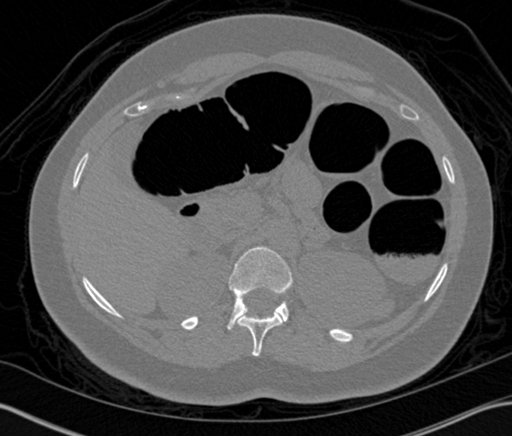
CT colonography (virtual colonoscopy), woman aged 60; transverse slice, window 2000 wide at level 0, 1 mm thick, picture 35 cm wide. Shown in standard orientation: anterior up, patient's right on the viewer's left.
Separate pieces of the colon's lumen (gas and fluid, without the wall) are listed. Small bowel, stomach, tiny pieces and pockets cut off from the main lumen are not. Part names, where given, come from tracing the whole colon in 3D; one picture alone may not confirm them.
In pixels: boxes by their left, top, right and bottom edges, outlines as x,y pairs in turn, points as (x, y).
Patient supine (face up): fluid settles along the posterior wall.
Height: about 14 cm above the iliac crests. Colon lumen: 5 pieces.
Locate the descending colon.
On the patient's left, (l=369, t=199, r=444, b=284), 4.8 cm wide, fluid fills about 30%, untagged (40 HU), up to 25 mm deep, fluid at (l=370, t=248, r=438, b=284).
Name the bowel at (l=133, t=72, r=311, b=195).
Stretch from the transverse colon to the ascending colon, 5.4 cm wide, gas-filled, no fluid.
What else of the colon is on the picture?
Transverse colon, on the patient's left, (l=309, t=103, r=388, b=171), 4.5 cm wide, no fluid.
Sigmoid colon, on the patient's left, (l=323, t=181, r=371, b=231), 3.0 cm wide, gas only.
Sigmoid colon, on the patient's left, (l=382, t=140, r=440, b=195), 3.5 cm wide, gas only.